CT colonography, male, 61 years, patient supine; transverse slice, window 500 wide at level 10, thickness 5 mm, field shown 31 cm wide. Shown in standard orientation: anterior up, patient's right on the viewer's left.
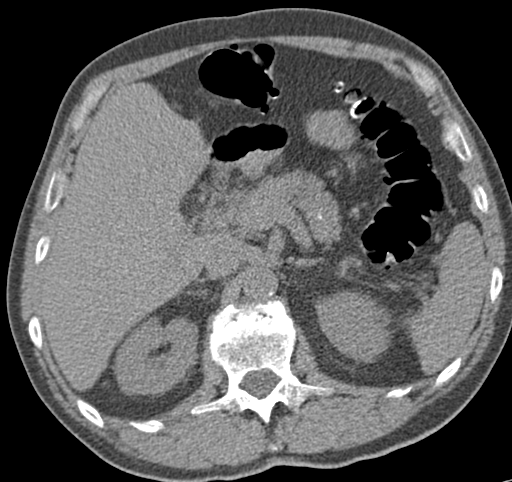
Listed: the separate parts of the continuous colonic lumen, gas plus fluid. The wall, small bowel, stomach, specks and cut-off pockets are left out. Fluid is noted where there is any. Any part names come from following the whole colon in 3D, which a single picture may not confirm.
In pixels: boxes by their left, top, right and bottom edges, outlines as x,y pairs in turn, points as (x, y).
The slice lies about 8 cm above the top of the iliac crests. Colon lumen: 6 pieces.
| Part | Side | Place | Width |
| --- | --- | --- | --- |
| transverse colon | near the midline | outline (223,50,240,57,246,55,262,71,270,82,270,88,277,91,277,94,273,95,261,83,256,88,264,95,264,99,252,105,237,96,223,93,208,85,202,77,202,67,210,56) | 2.5 cm |
| transverse colon | near the midline | (l=257, t=46, r=271, b=62) | 0.6 cm |
| splenic flexure | on the patient's left | outline (381,106,383,109,390,111,394,115,395,120,383,128,375,136,371,137,362,129,362,126,365,119) | 1.2 cm |
| descending colon running into the splenic flexure | on the patient's left | outline (430,181,437,189,437,202,417,214,426,226,426,234,418,242,408,238,405,244,411,251,399,260,392,249,387,249,381,259,374,257,379,250,372,245,366,246,364,235,376,222,380,211,400,208,389,200,393,188) | 2.2 cm |
| splenic flexure | on the patient's left | outline (402,124,410,129,413,134,414,140,410,144,394,153,382,156,379,152,378,142) | 1.3 cm |
| splenic flexure | on the patient's left | (l=388, t=146, r=428, b=179) | 1.5 cm |